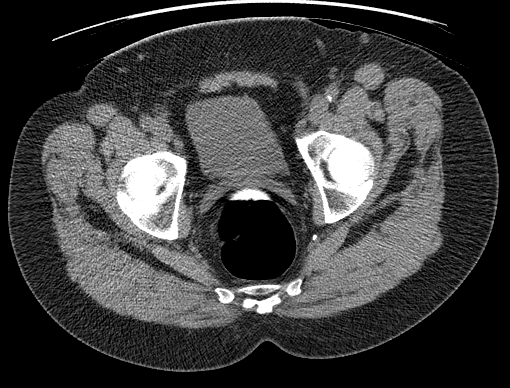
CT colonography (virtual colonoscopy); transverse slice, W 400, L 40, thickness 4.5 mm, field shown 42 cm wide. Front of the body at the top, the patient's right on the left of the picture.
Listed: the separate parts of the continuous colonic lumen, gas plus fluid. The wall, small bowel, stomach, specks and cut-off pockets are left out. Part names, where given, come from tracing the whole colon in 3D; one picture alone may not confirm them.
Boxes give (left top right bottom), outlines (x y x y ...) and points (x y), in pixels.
Patient prone (face down): fluid settles along the anterior wall.
Level: about 13 cm below the top of the iliac crests. Colon lumen: one piece.
1. Rectum, near the midline: (222 188 294 278); 4.4 cm wide; fluid fills about 10%, contrast-tagged, about 320 HU, up to 12 mm deep, fluid at (230 188 268 202).